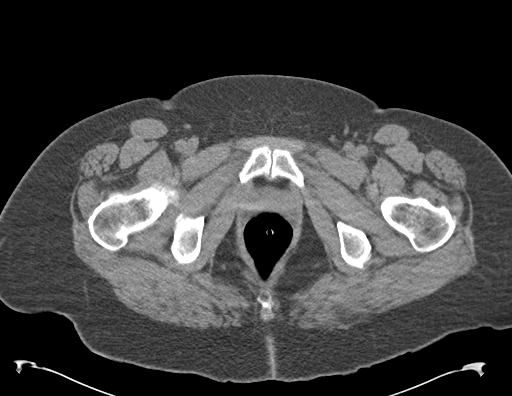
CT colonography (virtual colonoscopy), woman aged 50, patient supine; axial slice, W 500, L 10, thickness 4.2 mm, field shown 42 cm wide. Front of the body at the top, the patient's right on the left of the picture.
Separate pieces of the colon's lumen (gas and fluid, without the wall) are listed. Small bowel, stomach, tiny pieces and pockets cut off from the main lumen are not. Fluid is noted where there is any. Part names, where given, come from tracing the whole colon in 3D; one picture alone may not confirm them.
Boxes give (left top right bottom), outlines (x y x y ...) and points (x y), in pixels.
The slice lies about 17 cm below the top of the iliac crests. One piece of colon lumen.
1. Rectum, near the midline: outline (266 215 278 216 286 222 290 227 291 234 283 250 265 273 258 266 247 245 245 231 248 223); 3.4 cm wide.